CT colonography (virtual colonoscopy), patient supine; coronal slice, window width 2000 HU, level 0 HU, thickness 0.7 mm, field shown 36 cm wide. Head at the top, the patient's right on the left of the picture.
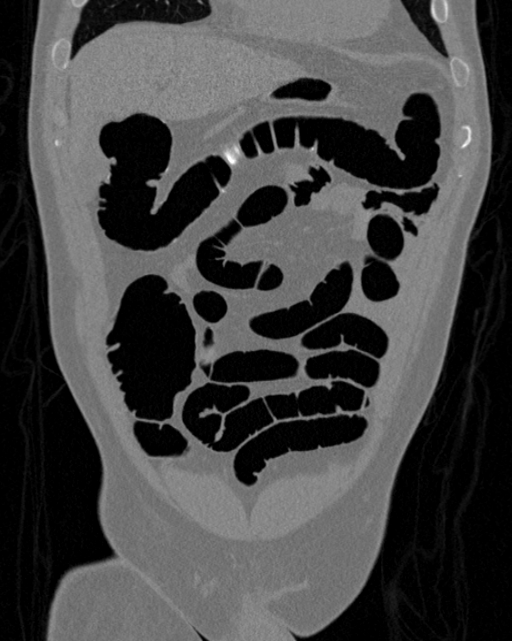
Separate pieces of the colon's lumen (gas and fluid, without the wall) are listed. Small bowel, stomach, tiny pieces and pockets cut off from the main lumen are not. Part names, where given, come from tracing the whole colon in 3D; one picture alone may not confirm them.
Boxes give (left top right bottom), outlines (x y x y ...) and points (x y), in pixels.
The open lumen of the colon shows in 5 places.
1. Transverse colon running into the hepatic flexure, on the patient's right: outline (136 114 154 117 165 124 171 138 165 168 158 173 158 179 153 177 144 182 155 188 151 215 158 212 182 175 199 162 219 157 230 170 228 180 220 188 216 186 218 193 209 204 179 234 155 249 133 249 109 237 98 214 106 208 100 204 107 202 100 196 100 188 111 183 111 166 117 164 117 159 108 157 102 149 101 131 111 122 119 123); 4.0 cm wide; gas, with bright residue at its wall.
2. Cecum, on the patient's right: (107 275 194 420); 5.2 cm wide; no fluid.
3. Transverse colon, near the midline: (241 132 256 157); 0.9 cm wide; gas only.
4. Transverse colon, near the midline: outline (265 122 267 122 268 124 273 146 273 149 269 152 263 151 253 132 253 129 257 125); 1.1 cm wide; gas-filled, no fluid.
5. Transverse colon near the left colic (splenic) flexure, on the patient's left: outline (414 94 425 94 432 100 439 123 439 134 433 140 438 146 436 167 422 184 398 188 372 183 335 165 333 158 322 158 317 138 312 145 303 145 299 132 293 137 292 146 277 143 277 120 340 119 375 131 403 161 406 155 397 144 396 132 402 121 413 119 403 109); 3.2 cm wide; almost all gas.